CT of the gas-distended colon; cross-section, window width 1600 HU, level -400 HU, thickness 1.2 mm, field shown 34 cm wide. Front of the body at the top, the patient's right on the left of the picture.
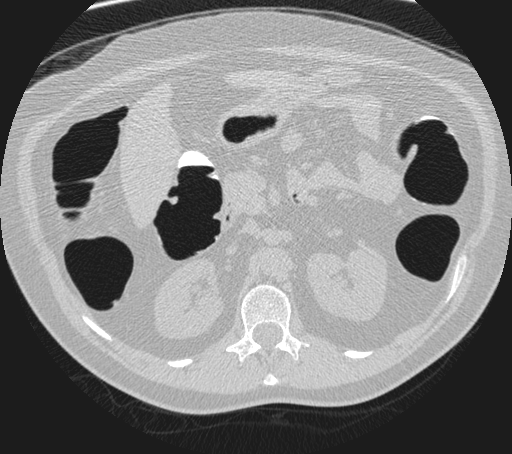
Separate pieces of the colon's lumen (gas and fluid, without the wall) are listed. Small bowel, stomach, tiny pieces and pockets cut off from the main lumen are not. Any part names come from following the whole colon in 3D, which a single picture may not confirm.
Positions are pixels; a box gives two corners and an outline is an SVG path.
Patient prone: fluid settles along the front wall.
Height: about 12 cm above the iliac crests. 5 separate pieces of colon lumen.
1. Colonic loop, on the patient's right: outline M122 107L127 109L116 123L117 142L107 163L99 173L72 182L92 185L88 199L80 206L60 205L57 200L60 190L56 186L61 183L53 177V152L57 143L73 125Z; 3.3 cm wide; gas only.
2. Colonic loop, on the patient's right: x1=64 y1=237 x2=132 y2=309; 3.9 cm wide; filled with gas.
3. Colonic loop, on the patient's right: outline M188 151L198 152L209 161L212 171L205 176L216 180L220 186L221 203L211 216L219 221V232L204 248L176 259L166 251L154 220L163 201L175 205L179 200L176 194L169 193L180 183L179 161Z; 3.3 cm wide; about 10% fluid, tagged bright, near 1130 HU, up to 13 mm deep, fluid at x1=179 y1=151 x2=211 y2=169.
4. Colonic loop, on the patient's left: x1=396 y1=215 x2=458 y2=280; 3.5 cm wide; gas only.
5. Colonic loop, on the patient's left: x1=399 y1=120 x2=467 y2=204; 3.7 cm wide; gas, with bright residue at its wall.